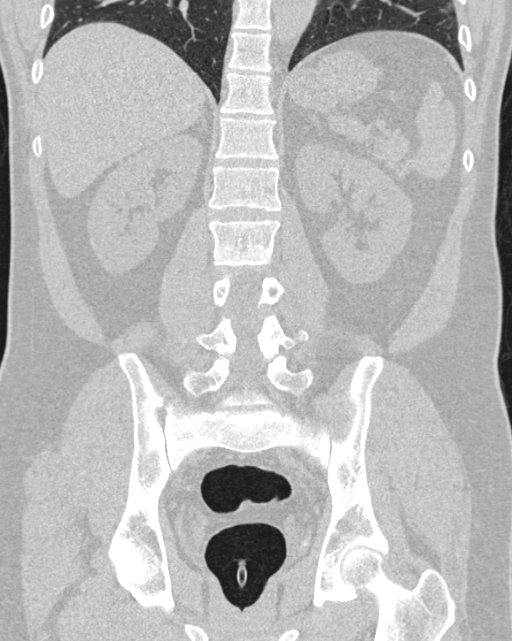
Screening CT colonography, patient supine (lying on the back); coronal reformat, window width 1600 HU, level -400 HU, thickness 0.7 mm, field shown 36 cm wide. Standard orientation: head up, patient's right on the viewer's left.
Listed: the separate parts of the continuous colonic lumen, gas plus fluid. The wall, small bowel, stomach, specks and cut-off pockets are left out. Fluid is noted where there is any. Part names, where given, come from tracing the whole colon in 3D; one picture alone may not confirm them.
Pixels: a box is [left, top, right, bottom], an outline [x, y, x, y, ...], a point [x, y].
Colon lumen: 2 pieces.
1. Upper rectum or lowest sigmoid colon, near the midline: [201, 465, 290, 511]; 2.9 cm wide.
2. Rectum, near the midline: outline [254, 524, 277, 529, 283, 537, 285, 556, 278, 569, 266, 579, 256, 599, 241, 609, 228, 600, 221, 582, 208, 566, 205, 554, 212, 537, 224, 529]; 4.5 cm wide.